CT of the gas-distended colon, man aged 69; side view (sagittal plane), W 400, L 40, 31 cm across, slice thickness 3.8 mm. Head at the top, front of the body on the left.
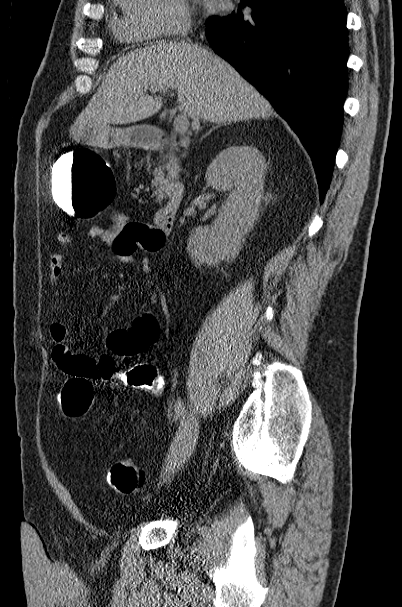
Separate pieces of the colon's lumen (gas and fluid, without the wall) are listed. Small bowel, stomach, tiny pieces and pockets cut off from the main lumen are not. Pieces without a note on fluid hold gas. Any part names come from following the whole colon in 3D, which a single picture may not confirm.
Pixels: a box is [left, top, right, bottom], an outline [x, y, x, y, ...], a point [x, y].
Patient prone (face down): fluid settles along the front wall.
The plane lies 5 cm right of the midline. The open lumen of the colon shows in 3 places.
1. Transverse colon: [52, 151, 114, 216]; 3.8 cm wide; 40% of it is fluid, tagged bright, near 1050 HU, up to 21 mm deep, fluid at [52, 151, 78, 214].
2. Sigmoid colon: [61, 380, 91, 415]; 2.3 cm wide.
3. Sigmoid colon: [107, 467, 134, 491]; 1.7 cm wide; 15% of it is fluid, tagged (490 HU), fluid at [107, 474, 118, 487].